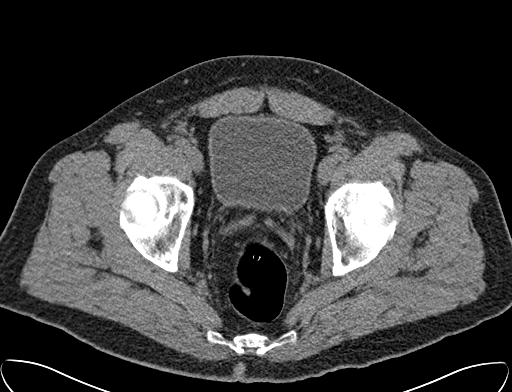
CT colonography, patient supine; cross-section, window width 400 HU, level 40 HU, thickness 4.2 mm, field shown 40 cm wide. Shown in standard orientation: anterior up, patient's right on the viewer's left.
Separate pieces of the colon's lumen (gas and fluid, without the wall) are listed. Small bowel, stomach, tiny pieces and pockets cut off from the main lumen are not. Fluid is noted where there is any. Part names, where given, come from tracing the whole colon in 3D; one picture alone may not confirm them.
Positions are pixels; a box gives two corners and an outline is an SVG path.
Level: about 13 cm below the top of the iliac crests. The open lumen of the colon shows in one place.
1. Rectum, near the midline: outline M253 249H262L273 254L284 270L280 308L274 316L267 319H256L247 315L235 305L231 296L236 290L248 302L252 295V284L242 277L241 269L245 257Z; 2.9 cm wide.